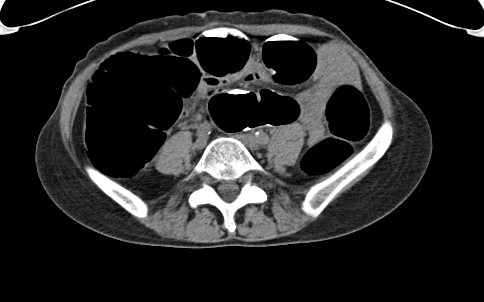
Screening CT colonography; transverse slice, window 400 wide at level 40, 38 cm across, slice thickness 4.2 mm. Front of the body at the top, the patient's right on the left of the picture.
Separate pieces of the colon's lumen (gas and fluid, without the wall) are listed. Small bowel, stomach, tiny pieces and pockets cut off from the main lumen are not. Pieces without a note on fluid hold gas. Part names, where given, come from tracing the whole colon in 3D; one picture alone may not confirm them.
Pixels: a box is [left, top, right, bottom], an outline [x, y, x, y, ...], a point [x, y].
The fluid lies against the anterior wall of the bowel, so the patient is prone.
Level: about 1 cm below the top of the iliac crests. Colon lumen: 6 pieces.
Cecum, on the patient's right, at [86, 53, 198, 175]: 5.0 cm wide. Transverse colon, near the midline, at [196, 29, 247, 75]: 3.2 cm wide, 20% of it is fluid, tagged bright, near 750 HU, up to 9 mm deep, fluid at [203, 29, 242, 40]. Sigmoid colon, near the midline, at [209, 90, 298, 131]: 3.0 cm wide, under 5% fluid, contrast-tagged, about 1520 HU, up to 4 mm deep, fluid at [228, 90, 246, 94]. Transverse colon, on the patient's left, at [263, 35, 315, 82]: 2.9 cm wide, 10% of it is fluid, tagged bright, near 1020 HU, up to 5 mm deep, fluid at [269, 35, 295, 41]. Descending colon, on the patient's left, at outline [329, 139, 347, 144, 350, 148, 349, 152, 334, 165, 323, 171, 313, 172, 308, 170, 305, 167, 305, 160, 308, 153, 316, 146]: 2.0 cm wide. Junction of the sigmoid and descending colon, on the patient's left, at [327, 88, 368, 139]: 2.8 cm wide.